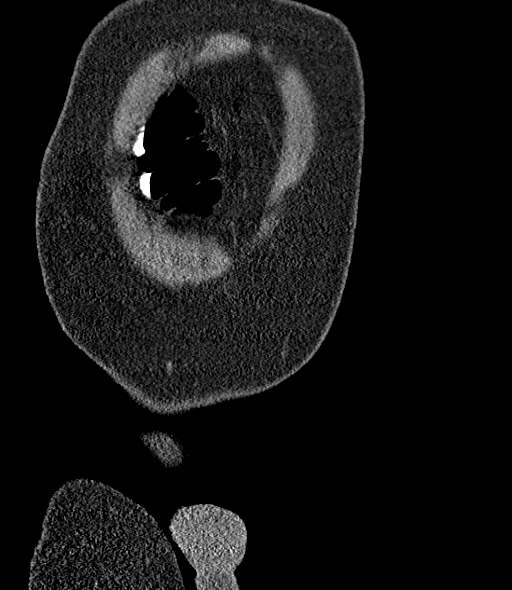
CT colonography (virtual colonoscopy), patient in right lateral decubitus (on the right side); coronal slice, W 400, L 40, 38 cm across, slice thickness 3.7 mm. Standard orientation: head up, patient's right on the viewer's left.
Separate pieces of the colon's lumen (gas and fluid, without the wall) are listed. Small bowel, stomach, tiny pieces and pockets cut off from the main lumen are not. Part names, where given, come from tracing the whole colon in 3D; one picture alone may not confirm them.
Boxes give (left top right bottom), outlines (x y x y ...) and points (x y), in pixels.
Colon lumen: 2 pieces.
Transverse colon running into the hepatic flexure, on the patient's right, at outline (178 92 193 102 194 108 188 113 198 114 202 120 198 133 180 139 185 142 198 136 196 144 205 146 201 152 216 156 214 174 194 181 192 186 215 181 218 194 213 202 198 209 165 204 170 191 153 196 151 176 159 168 147 172 140 164 147 152 144 139 148 126 157 120 161 105): 3.3 cm wide, gas only. Colon, on the patient's right, at (142 174 149 193): 0.6 cm wide, filled with fluid, contrast-tagged, about 940 HU.